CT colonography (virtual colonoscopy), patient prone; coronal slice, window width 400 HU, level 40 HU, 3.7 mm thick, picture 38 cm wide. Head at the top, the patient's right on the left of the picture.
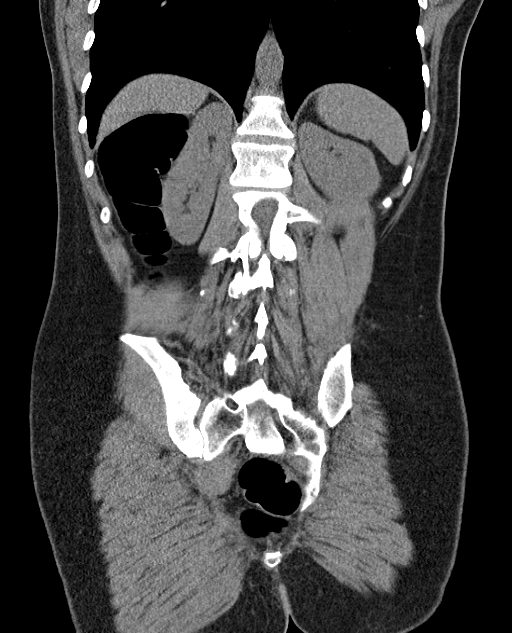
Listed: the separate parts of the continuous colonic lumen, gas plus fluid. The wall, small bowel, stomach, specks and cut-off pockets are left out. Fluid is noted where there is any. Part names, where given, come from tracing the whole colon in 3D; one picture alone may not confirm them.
In pixels: boxes by their left, top, right and bottom edges, outlines as x,y pairs in turn, points as (x, y).
6 separate pieces of colon lumen.
Hepatic flexure running into the ascending colon, on the patient's right, at (l=100, t=115, r=184, b=204): 4.0 cm wide. Ascending colon, on the patient's right, at (l=116, t=202, r=163, b=231): 1.9 cm wide. Ascending colon, on the patient's right, at (l=136, t=232, r=168, b=252): 1.4 cm wide. Hepatic flexure, on the patient's right, at (l=171, t=114, r=184, b=125): 0.5 cm wide. Upper rectum or lowest sigmoid colon, near the midline, at (l=242, t=462, r=298, b=513): 2.5 cm wide. Rectum, near the midline, at outline (251,513,263,515,275,524,272,527,262,528,261,531,252,531,246,522,247,515): 1.3 cm wide.